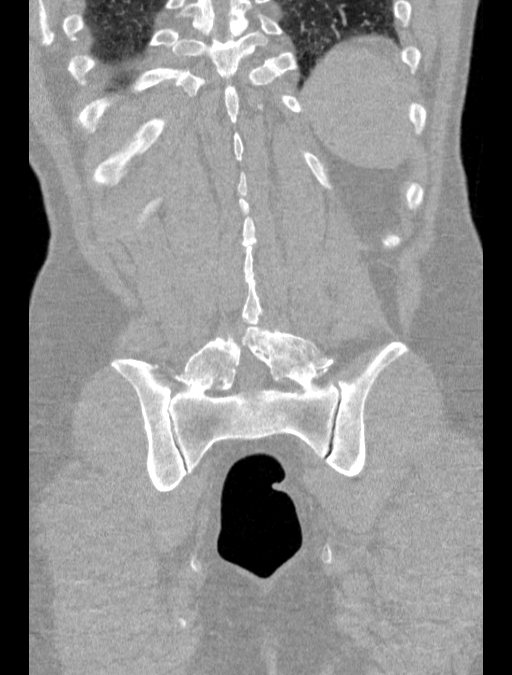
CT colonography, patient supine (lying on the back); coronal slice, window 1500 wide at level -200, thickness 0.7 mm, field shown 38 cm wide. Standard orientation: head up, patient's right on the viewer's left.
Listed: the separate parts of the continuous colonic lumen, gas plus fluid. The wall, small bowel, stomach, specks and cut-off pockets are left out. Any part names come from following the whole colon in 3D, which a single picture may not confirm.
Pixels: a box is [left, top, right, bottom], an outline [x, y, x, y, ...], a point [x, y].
One piece of colon lumen.
1. Rectum near the sigmoid colon, near the midline: [218, 455, 301, 576]; 5.7 cm wide; gas-filled, no fluid.